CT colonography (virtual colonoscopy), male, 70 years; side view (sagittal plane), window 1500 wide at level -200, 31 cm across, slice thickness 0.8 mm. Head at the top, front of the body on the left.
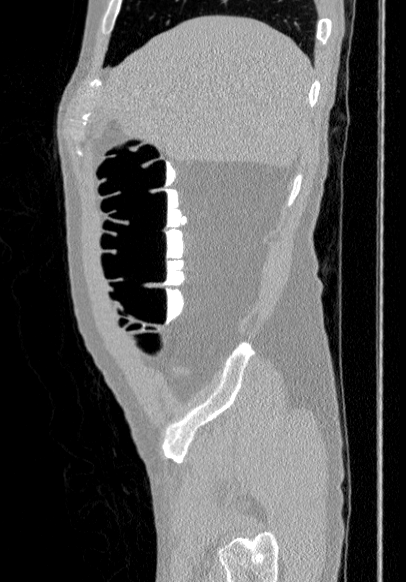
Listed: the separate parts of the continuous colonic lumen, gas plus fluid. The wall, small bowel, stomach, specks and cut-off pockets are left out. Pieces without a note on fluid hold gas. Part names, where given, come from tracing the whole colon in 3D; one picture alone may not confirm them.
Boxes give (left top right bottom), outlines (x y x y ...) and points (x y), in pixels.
The fluid lies against the back wall of the bowel, so the patient is supine (face up).
The plane lies 13 cm right of the midline. Colon lumen: 2 pieces.
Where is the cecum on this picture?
Stretch from the ascending colon to the cecum, (96 141 186 324), 4.3 cm wide, 20% of it is fluid, tagged bright, near 1110 HU, up to 19 mm deep, fluid at (162 161 186 283) and (164 288 183 324); (136 333 159 353), 1.4 cm wide.